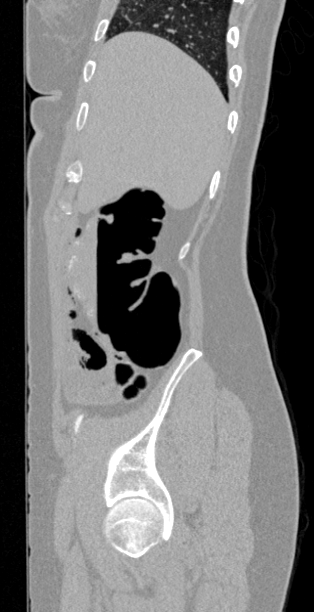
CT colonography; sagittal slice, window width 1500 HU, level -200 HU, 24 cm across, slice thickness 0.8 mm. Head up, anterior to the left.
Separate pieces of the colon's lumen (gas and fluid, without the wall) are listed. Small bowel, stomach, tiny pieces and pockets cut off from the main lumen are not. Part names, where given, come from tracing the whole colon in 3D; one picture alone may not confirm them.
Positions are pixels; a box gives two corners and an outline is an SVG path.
The fluid lies against the front wall of the bowel, so the patient is prone (lying on the front).
The plane lies 10 cm right of the midline. The open lumen of the colon shows in one place.
1. Stretch from the ascending colon to the cecum: outline M133 189L156 193L164 214L161 218H150L159 222L160 227L151 236L154 246L149 253L136 248L135 254L123 252L115 261H150L147 273L129 282L134 288L145 280L140 295L127 310L130 312L143 302L152 277L159 272L169 276L179 300L178 343L169 359L155 366L134 362L125 350L114 347L108 333L103 337L94 334L82 311L83 303L70 288L72 274L65 272L74 239L83 237L96 217L111 224L114 214L102 213V208Z; 4.6 cm wide; about 20% fluid, not tagged, about 60 HU, fluid at x1=65 y1=217 x2=107 y2=337.